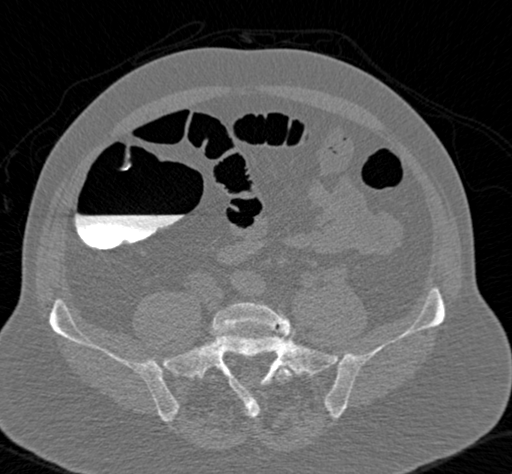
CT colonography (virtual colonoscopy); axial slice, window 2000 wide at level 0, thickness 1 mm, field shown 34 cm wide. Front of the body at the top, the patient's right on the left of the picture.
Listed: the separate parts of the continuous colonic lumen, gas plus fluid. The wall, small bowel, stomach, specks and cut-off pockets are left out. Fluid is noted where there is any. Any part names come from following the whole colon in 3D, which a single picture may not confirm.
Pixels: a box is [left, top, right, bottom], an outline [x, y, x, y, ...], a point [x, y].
Position: supine (face up), as the fluid layers on the back side.
The slice lies about 2 cm below the iliac crests. Colon lumen: 4 pieces.
1. Colon, on the patient's right: [77, 142, 202, 249]; 4.8 cm wide; 30% of it is fluid, contrast-tagged, about 1190 HU, up to 25 mm deep, fluid at [77, 212, 183, 249].
2. Colon, near the midline: [234, 113, 287, 144]; 1.7 cm wide.
3. Colon, on the patient's left: [287, 120, 302, 144]; 0.8 cm wide.
4. Colon, on the patient's left: [362, 149, 401, 188]; 2.3 cm wide.